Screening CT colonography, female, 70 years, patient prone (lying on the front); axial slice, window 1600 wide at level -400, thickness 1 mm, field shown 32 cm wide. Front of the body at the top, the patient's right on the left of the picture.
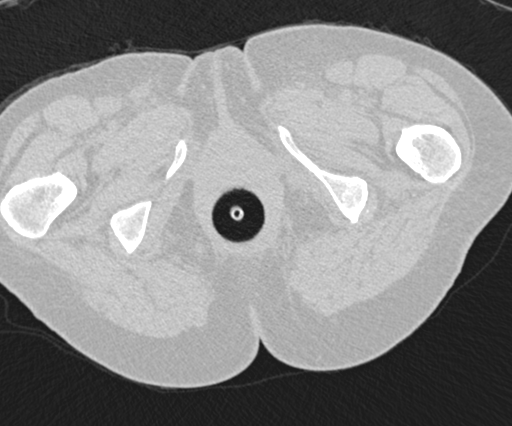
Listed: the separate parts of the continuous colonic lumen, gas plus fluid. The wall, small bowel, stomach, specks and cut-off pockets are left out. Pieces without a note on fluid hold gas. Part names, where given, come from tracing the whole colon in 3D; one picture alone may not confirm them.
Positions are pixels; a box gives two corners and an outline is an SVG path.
The slice lies about 16 cm below the iliac crests. The open lumen of the colon shows in one place.
Rectum at x1=213 y1=190 x2=263 y2=240: 3.0 cm wide.